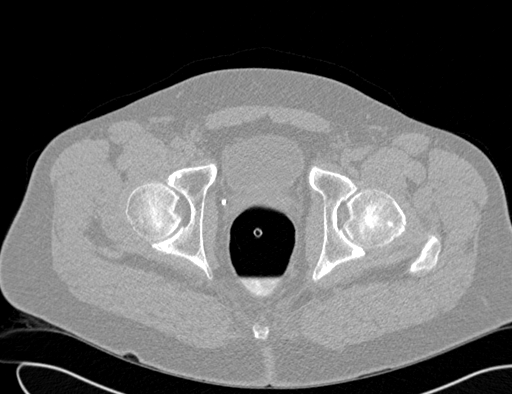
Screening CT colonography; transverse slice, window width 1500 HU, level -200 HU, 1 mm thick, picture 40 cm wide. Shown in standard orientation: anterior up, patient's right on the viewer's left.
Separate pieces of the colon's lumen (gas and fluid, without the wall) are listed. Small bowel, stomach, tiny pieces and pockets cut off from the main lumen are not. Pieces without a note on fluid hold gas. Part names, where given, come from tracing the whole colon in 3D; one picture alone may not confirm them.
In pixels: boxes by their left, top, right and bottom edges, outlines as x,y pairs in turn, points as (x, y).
Position: supine, as the fluid layers on the back side.
Height: about 15 cm below the iliac crests. The open lumen of the colon shows in one place.
1. Rectum, near the midline: (l=230, t=208, r=294, b=296); 4.8 cm wide; 15% of it is fluid, contrast-tagged, about 260 HU, up to 17 mm deep, fluid at (l=238, t=275, r=282, b=296).